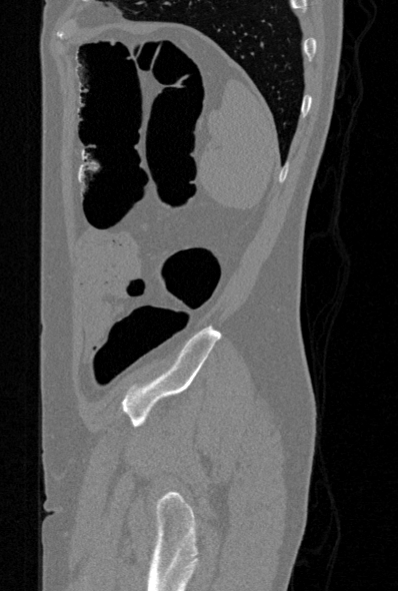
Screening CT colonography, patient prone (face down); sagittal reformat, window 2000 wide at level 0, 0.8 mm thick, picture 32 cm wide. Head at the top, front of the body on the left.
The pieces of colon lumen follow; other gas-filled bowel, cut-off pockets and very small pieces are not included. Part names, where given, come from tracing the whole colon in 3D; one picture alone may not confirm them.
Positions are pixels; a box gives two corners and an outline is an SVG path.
The plane lies 12 cm left of the midline. Colon lumen: 5 pieces.
1. Left colic (splenic) flexure running into the transverse colon: x1=74 y1=42 x2=147 y2=228; 4.9 cm wide; gas, with bright residue at its wall.
2. Sigmoid-descending junction: outline M146 305L184 312L188 316L186 323L107 382L100 383L95 375L96 353L108 340L116 322Z; 3.4 cm wide; no fluid.
3. Left colic (splenic) flexure: outline M150 42L159 43L156 46L150 60L149 68L142 69L140 68L137 59L144 45Z; 1.1 cm wide; gas only.
4. Descending colon near the left colic (splenic) flexure: x1=146 y1=41 x2=203 y2=206; 3.7 cm wide; filled with gas.
5. Descending colon: x1=162 y1=249 x2=220 y2=308; 4.1 cm wide; gas-filled, no fluid.